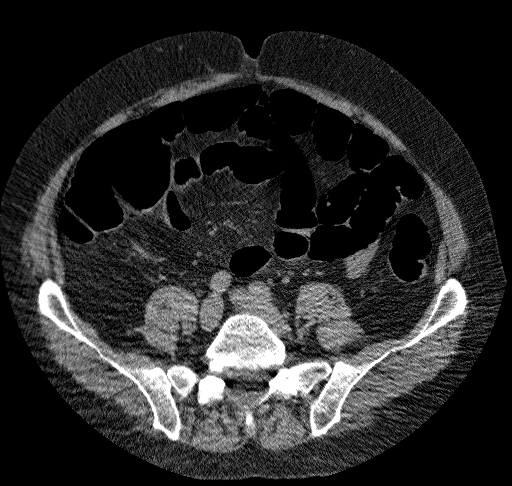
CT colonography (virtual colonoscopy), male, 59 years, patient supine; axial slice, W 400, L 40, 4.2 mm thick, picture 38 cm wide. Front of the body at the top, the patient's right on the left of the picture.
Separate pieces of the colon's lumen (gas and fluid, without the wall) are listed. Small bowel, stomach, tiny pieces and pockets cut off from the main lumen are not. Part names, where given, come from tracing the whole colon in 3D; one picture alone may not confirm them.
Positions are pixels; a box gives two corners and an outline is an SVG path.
Level: about 4 cm below the top of the iliac crests. 3 separate pieces of colon lumen.
Colon, on the patient's right, at outline M64 210L87 234L89 233L91 237L79 241L67 233L63 228L62 222Z: 1.0 cm wide, no fluid. Colon, on the patient's right, at outline M142 118L147 119L166 152L164 188L155 201L141 206L107 180L121 218L113 225L99 228L67 202L78 165L97 141L99 148L105 144V135Z: 4.6 cm wide, filled with gas. Colon, on the patient's left, at outline M407 216L414 217L423 227L422 230L427 234L430 243L428 252L422 256L417 255L413 259L419 264V272L416 277L411 279L400 276L394 269L390 259L391 252L395 247V238L399 234L398 228L401 221Z: 2.2 cm wide, gas only.
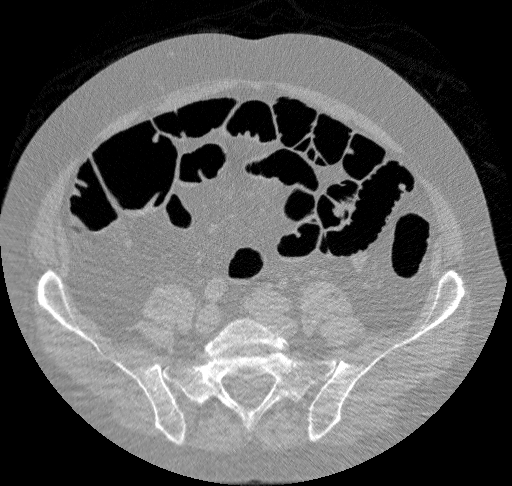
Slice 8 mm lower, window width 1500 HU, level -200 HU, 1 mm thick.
The open lumen of the colon shows in 3 places.
Colon, on the patient's right, at outline M88 160L106 200L116 214L114 219L96 230L90 229L81 218L71 211V198L81 196L80 189L76 185L85 189L89 186L83 179L78 178L81 166Z: 2.4 cm wide, filled with gas. Colon, on the patient's right, at x1=93 y1=121 x2=176 y2=208: 4.7 cm wide, filled with gas. Colon, on the patient's left, at x1=392 y1=214 x2=428 y2=276: 2.4 cm wide, filled with gas.
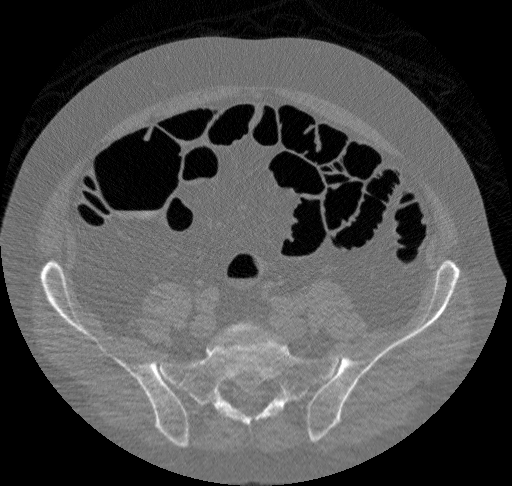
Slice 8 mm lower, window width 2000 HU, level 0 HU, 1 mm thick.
Colon lumen: 4 pieces.
Colon, on the patient's right, at x1=78 y1=205 x2=102 y2=225: 0.8 cm wide, gas-filled, no fluid. Colon, on the patient's right, at x1=84 y1=192 x2=108 y2=213: 0.4 cm wide, filled with gas. Colon, on the patient's right, at x1=95 y1=127 x2=180 y2=218: 5.5 cm wide, fluid fills about 5%, near 110 HU, up to 7 mm deep, fluid at x1=116 y1=209 x2=158 y2=218. Colon, on the patient's left, at outline M414 203H417L418 210L421 214L420 223L425 227L424 236L415 248L416 253L413 255V258L406 260L399 257L397 253L399 250L407 247L405 244L398 241L403 237L396 230L399 226V221L396 219L395 215L397 211Z: 1.7 cm wide, gas-filled, no fluid.